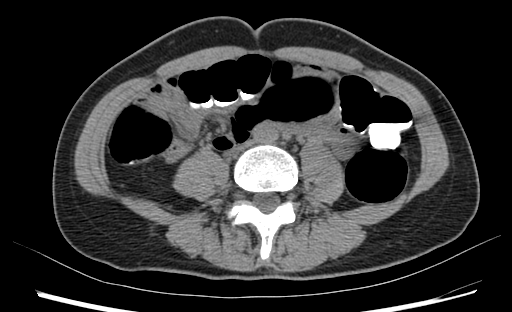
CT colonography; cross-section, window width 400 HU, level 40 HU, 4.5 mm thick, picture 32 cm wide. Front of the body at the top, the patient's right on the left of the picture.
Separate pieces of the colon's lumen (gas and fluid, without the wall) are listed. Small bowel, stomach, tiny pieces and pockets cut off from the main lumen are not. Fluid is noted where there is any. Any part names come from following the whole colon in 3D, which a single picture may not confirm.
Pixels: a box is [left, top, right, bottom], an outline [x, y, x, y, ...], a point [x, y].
Patient supine (lying on the back): fluid settles along the back wall.
Height: about 2 cm above the iliac crests. The open lumen of the colon shows in 7 places.
Ascending colon, on the patient's right, at [115, 116, 153, 156]: 1.9 cm wide. Ascending colon, on the patient's right, at [155, 119, 169, 151]: 0.9 cm wide. Transverse colon, near the midline, at outline [253, 55, 268, 60, 270, 64, 264, 81, 250, 96, 242, 96, 243, 89, 237, 86, 234, 89, 236, 97, 233, 104, 192, 104, 195, 100, 181, 85, 181, 76, 190, 72, 208, 71, 227, 61, 236, 66, 241, 58]: 2.3 cm wide, fluid fills about 5%, tagged bright, near 620 HU, up to 6 mm deep, fluid at [197, 97, 235, 106]. Sigmoid colon, near the midline, at [264, 80, 327, 118]: 2.3 cm wide. Transverse colon, near the midline, at [273, 64, 289, 78]: 0.8 cm wide. Transverse colon, on the patient's left, at outline [348, 77, 365, 81, 376, 95, 376, 104, 387, 97, 407, 108, 410, 125, 397, 132, 395, 146, 373, 146, 368, 123, 358, 130, 355, 124, 345, 121, 341, 82]: 2.1 cm wide, fluid fills about 25%, tagged (1650 HU), up to 18 mm deep, fluid at [369, 119, 410, 147]. Descending colon, on the patient's left, at [346, 150, 405, 201]: 3.1 cm wide.